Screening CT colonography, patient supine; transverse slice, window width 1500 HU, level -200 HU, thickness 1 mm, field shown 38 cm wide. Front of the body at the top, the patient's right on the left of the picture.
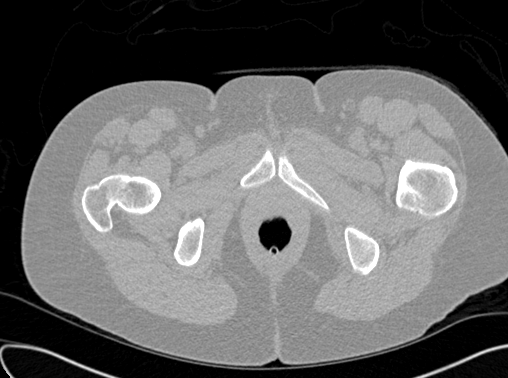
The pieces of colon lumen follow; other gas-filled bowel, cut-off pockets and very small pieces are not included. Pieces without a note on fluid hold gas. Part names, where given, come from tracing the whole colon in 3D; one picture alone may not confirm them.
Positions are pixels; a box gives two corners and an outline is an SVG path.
Height: about 18 cm below the top of the iliac crests. Colon lumen: one piece.
Rectum at x1=259 y1=219 x2=290 y2=249: 1.8 cm wide.
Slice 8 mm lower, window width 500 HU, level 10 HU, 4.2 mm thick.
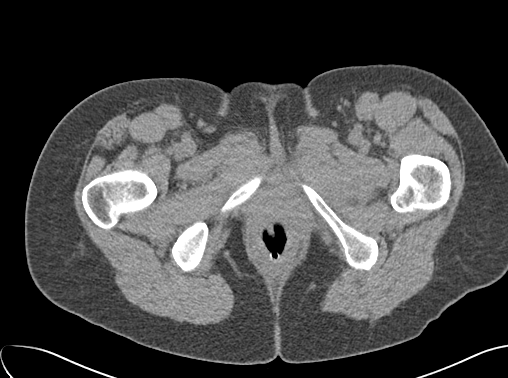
The open lumen of the colon shows in one place.
Rectum at x1=265 y1=233 x2=284 y2=252: 0.7 cm wide.